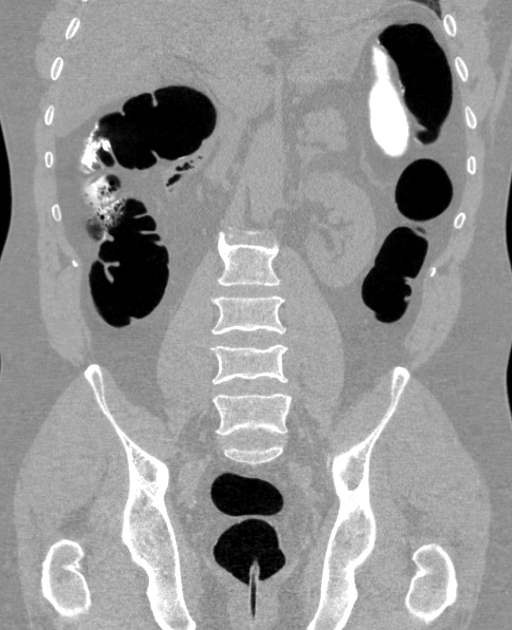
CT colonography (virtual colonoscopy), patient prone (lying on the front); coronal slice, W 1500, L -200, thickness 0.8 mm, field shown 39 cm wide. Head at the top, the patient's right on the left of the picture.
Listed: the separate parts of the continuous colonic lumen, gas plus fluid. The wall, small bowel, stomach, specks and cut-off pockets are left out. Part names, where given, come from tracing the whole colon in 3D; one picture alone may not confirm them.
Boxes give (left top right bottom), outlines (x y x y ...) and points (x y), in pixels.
The open lumen of the colon shows in 8 places.
1. Colonic loop, on the patient's right: (81 87 214 168); 4.3 cm wide; 10% of it is fluid, tagged (570 HU), fluid at (81 125 112 167).
2. Colonic loop, on the patient's right: (89 199 167 325); 3.9 cm wide; almost all gas.
3. Colonic loop, near the midline: (211 474 281 515); 2.9 cm wide; gas only.
4. Rectum, near the midline: outline (251 519 263 521 272 528 277 549 283 556 283 564 268 576 260 578 258 557 253 555 246 583 219 563 214 550 225 532 236 524 237 526); 2.8 cm wide; gas-filled, no fluid.
5. Colonic loop, on the patient's left: outline (402 227 423 238 426 248 414 277 404 275 402 278 410 291 402 299 406 304 401 315 392 321 382 321 364 301 363 285 387 237); 3.2 cm wide; gas only.
6. Colonic loop, on the patient's left: outline (373 46 386 56 390 81 398 94 408 123 406 146 398 157 390 157 383 151 374 138 371 127 368 98 374 82); 2.7 cm wide; fluid-filled, almost no gas, tagged (960 HU).
7. Colonic loop, on the patient's left: outline (408 24 426 28 442 51 450 75 448 109 436 128 436 135 424 141 419 135 428 128 409 108 398 64 380 39 388 27); 3.6 cm wide; no fluid.
8. Colonic loop, on the patient's left: (396 159 451 220); 4.0 cm wide; filled with gas.